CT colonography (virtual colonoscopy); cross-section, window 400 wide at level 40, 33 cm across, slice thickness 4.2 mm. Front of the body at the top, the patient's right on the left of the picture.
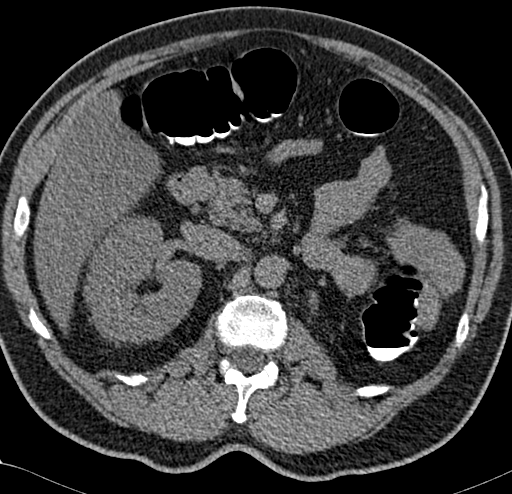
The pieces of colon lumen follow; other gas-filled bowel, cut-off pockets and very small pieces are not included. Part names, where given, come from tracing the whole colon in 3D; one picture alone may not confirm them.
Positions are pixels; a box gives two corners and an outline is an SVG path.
The fluid lies against the posterior wall of the bowel, so the patient is supine (face up).
Height: about 10 cm above the top of the iliac crests. Colon lumen: 6 pieces.
Hepatic flexure running into the ascending colon, on the patient's right, at x1=124 y1=101 x2=140 y2=123: 1.0 cm wide, no fluid. Hepatic flexure, on the patient's right, at x1=145 y1=68 x2=243 y2=144: 4.0 cm wide, 5% of it is fluid, tagged bright, near 560 HU, fluid at x1=169 y1=130 x2=228 y2=144. Transverse colon near the hepatic flexure, near the midline, at x1=233 y1=49 x2=294 y2=121: 3.2 cm wide, a trace of fluid. Transverse colon, on the patient's left, at x1=340 y1=81 x2=397 y2=132: 3.2 cm wide, filled with gas. Descending colon, on the patient's left, at x1=364 y1=287 x2=416 y2=359: 2.2 cm wide, 15% of it is fluid, tagged bright, near 670 HU, up to 10 mm deep, fluid at x1=369 y1=344 x2=409 y2=359. Descending colon near the left colic (splenic) flexure, on the patient's left, at x1=393 y1=279 x2=419 y2=287: 0.4 cm wide, filled with gas.